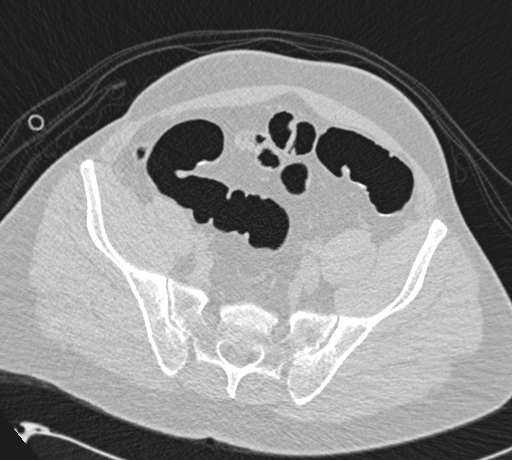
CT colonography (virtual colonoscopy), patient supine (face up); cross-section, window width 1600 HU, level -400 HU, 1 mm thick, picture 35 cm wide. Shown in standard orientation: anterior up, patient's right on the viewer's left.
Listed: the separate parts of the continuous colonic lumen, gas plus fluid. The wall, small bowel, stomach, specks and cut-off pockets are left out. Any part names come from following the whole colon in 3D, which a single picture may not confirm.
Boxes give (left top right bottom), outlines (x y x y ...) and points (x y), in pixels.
Level: about 7 cm below the iliac crests. Colon lumen: 2 pieces.
1. Sigmoid colon, on the patient's right: outline (194 120 207 121 220 129 221 151 213 159 197 161 191 169 175 169 175 176 219 182 227 188 227 200 238 190 245 198 250 195 273 201 285 213 288 224 283 240 275 248 254 246 247 230 241 233 237 229 221 229 215 226 212 216 198 222 191 207 162 192 149 174 147 163 160 138 174 126); 2.9 cm wide; no fluid.
2. Sigmoid colon near the descending colon, on the patient's left: outline (330 128 351 131 370 140 409 169 412 187 400 208 391 212 379 211 371 201 367 185 353 180 345 163 338 176 320 160 317 144); 3.0 cm wide; gas, with bright residue at its wall.